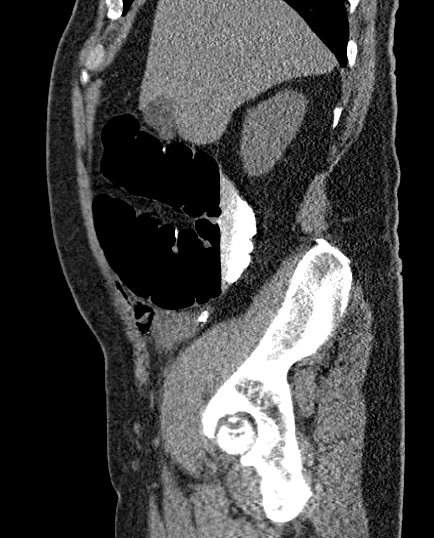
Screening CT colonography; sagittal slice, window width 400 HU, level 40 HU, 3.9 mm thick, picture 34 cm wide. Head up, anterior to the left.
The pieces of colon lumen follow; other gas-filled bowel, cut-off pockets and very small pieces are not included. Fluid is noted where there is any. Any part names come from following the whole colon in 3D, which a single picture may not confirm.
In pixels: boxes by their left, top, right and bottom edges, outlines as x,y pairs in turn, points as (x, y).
Position: supine, as the fluid layers on the back side.
The plane lies 9 cm right of the midline. One piece of colon lumen.
| Part | Place | Width | Content |
| --- | --- | --- | --- |
| stretch from the transverse colon to the upper cecum or lowest ascending colon | outline (118,117,134,122,133,142,148,135,159,142,162,156,173,144,188,149,192,161,197,153,208,156,253,213,248,264,226,290,203,301,195,295,190,304,163,306,150,293,135,292,109,260,95,219,95,203,102,197,132,209,133,225,147,217,158,231,171,226,169,249,176,256,182,231,192,231,203,249,214,248,197,222,217,226,225,219,208,214,208,208,190,214,186,201,175,206,137,194,107,176,102,136) | 4.5 cm | about 15% fluid, tagged (660 HU), up to 30 mm deep, fluid at (l=217, t=170, r=255, b=290) |